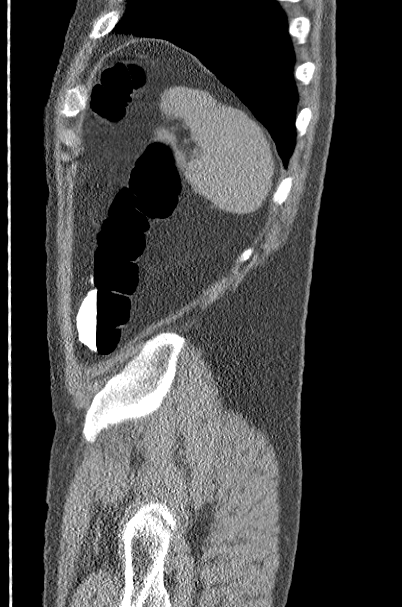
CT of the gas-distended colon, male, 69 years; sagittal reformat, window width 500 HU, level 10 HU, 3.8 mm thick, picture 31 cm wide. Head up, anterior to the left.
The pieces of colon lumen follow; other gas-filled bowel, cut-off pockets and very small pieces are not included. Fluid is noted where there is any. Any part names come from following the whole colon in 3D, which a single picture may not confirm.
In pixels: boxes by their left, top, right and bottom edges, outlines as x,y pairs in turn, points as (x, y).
Patient prone: fluid settles along the front wall.
The plane lies 11 cm left of the midline. 3 separate pieces of colon lumen.
1. Descending colon: outline (152,146,160,147,168,155,179,189,174,206,163,217,151,217,131,203,131,208,146,220,145,229,134,230,142,234,144,243,134,259,127,260,136,268,133,290,106,290,127,298,128,312,123,322,112,325,118,333,113,348,101,353,80,339,77,316,88,293,99,289,91,280,96,280,98,237,111,217,112,205,125,190,140,198,131,188,130,180,137,162); 3.4 cm wide; fluid fills about 10%, tagged (1140 HU), up to 17 mm deep, fluid at (l=77, t=290, r=98, b=349).
2. Splenic flexure: (l=92, t=65, r=131, b=116); 1.9 cm wide.
3. Splenic flexure: (l=131, t=69, r=142, b=85); 0.7 cm wide.